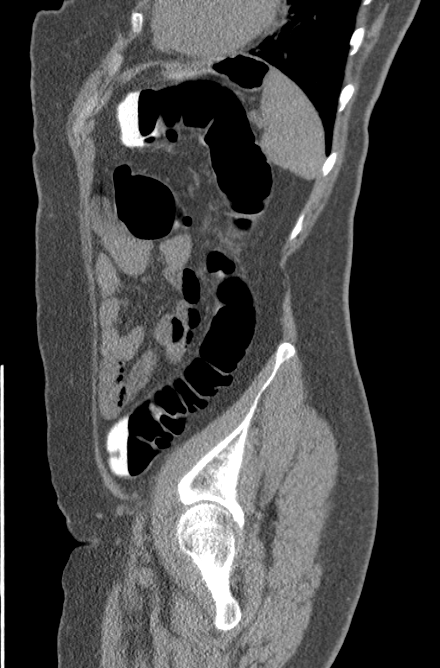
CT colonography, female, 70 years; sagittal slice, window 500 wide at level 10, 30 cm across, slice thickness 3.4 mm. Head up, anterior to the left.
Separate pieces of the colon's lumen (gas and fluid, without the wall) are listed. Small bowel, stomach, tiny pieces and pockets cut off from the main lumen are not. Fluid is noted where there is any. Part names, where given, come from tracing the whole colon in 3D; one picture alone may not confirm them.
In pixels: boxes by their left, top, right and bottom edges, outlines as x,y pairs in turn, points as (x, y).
The fluid lies against the anterior wall of the bowel, so the patient is prone (lying on the front).
The plane lies 8 cm left of the midline. The open lumen of the colon shows in 9 places.
Sigmoid colon near the descending colon at outline (140,409,160,428,161,432,154,433,151,439,138,431,131,431,129,437,149,447,152,456,142,469,133,474,131,471,129,475,115,474,109,465,107,434,126,415,130,415,131,418): 2.4 cm wide, about 50% fluid, contrast-tagged, about 310 HU, up to 16 mm deep, fluid at (l=107, t=415, r=130, b=475). Transverse colon at (l=115, t=166, r=172, b=237): 3.5 cm wide. Descending colon running into the splenic flexure at outline (196,83,223,89,243,112,252,144,269,170,266,194,251,202,258,205,257,210,237,209,243,203,235,200,219,182,213,148,206,140,217,119,216,111,204,125,194,125,185,121,182,107,177,118,168,122,158,106,153,126,141,135,141,143,125,143,122,139,117,107,127,95,144,91,158,94): 3.2 cm wide, fluid fills about 15%, tagged (290 HU), up to 18 mm deep, fluid at (l=117, t=93, r=143, b=143). Junction of the sigmoid and descending colon at outline (167,388,170,389,175,395,179,404,184,409,183,411,181,411,179,408,174,407,172,413,168,411,158,401,157,395,159,393,164,394): 1.1 cm wide. Junction of the sigmoid and descending colon at (l=162, t=416, r=181, b=432): 0.7 cm wide. Junction of the sigmoid and descending colon at (l=178, t=382, r=204, b=406): 0.5 cm wide. Junction of the sigmoid and descending colon at outline (196,361,202,362,214,373,225,378,226,380,228,378,228,382,211,383,211,393,202,393,198,391,187,376,187,371): 1.5 cm wide. Descending colon near the sigmoid colon at outline (230,281,239,282,248,295,252,328,248,341,242,348,242,354,233,363,234,366,226,370,207,359,202,354,202,348,222,308,237,304,227,302,220,296,222,286): 2.6 cm wide. Descending colon at (l=209, t=254, r=233, b=270): 0.9 cm wide.